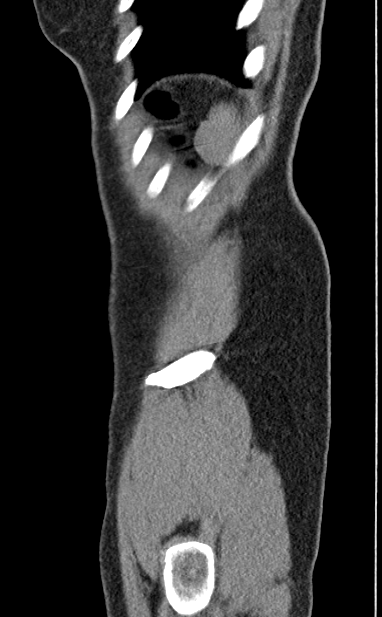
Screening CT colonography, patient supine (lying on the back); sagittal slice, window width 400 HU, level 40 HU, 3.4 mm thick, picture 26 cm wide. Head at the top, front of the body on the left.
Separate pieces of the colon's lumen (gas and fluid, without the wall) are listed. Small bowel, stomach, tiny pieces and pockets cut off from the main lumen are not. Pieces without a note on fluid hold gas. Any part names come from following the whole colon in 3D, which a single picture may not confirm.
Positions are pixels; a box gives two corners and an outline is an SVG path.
The plane lies 12 cm left of the midline. Colon lumen: one piece.
1. Left colic (splenic) flexure: x1=150 y1=94 x2=171 y2=111; 0.9 cm wide.